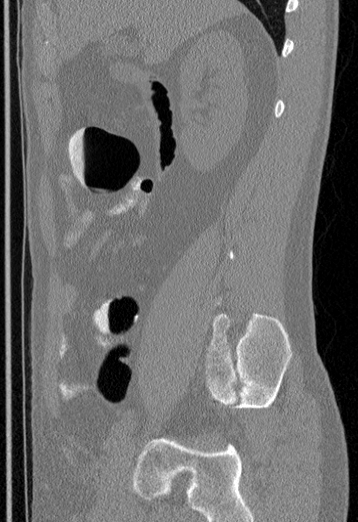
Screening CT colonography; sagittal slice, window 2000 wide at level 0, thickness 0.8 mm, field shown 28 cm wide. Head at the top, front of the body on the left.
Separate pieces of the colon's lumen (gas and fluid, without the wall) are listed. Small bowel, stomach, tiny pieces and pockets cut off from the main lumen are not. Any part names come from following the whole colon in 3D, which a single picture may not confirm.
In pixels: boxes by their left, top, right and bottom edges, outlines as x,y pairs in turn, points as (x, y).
Patient prone (lying on the front): fluid settles along the front wall.
The plane lies 6 cm right of the midline. 3 separate pieces of colon lumen.
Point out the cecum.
(l=94, t=297, r=137, b=333), 2.4 cm wide, 30% of it is fluid, tagged bright, near 670 HU, up to 13 mm deep, fluid at (l=94, t=302, r=110, b=332).
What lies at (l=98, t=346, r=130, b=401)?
Sigmoid colon, 2.3 cm wide, gas only.
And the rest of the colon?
Transverse colon, (l=68, t=127, r=139, b=189), 4.3 cm wide, about 20% fluid, tagged bright, near 550 HU, up to 16 mm deep, fluid at (l=68, t=128, r=87, b=185).